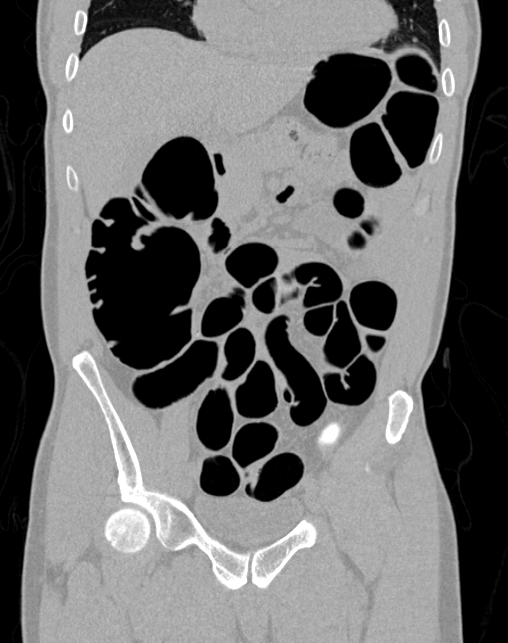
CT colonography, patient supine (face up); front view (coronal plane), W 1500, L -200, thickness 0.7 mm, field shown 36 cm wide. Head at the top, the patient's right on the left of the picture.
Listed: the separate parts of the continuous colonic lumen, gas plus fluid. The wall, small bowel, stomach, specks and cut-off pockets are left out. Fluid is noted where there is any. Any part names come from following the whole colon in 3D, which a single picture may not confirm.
In pixels: boxes by their left, top, right and bottom edges, outlines as x,y pairs in turn, points as (x, y).
15 separate pieces of colon lumen.
1. Cecum, on the patient's right: (l=86, t=198, r=199, b=368); 5.3 cm wide.
2. Ascending colon near the hepatic flexure, on the patient's right: (l=133, t=198, r=154, b=220); 0.5 cm wide.
3. Hepatic flexure, on the patient's right: (l=142, t=137, r=217, b=219); 4.6 cm wide.
4. Sigmoid colon, near the midline: (l=233, t=423, r=276, b=467); 2.5 cm wide.
5. Sigmoid colon, near the midline: (l=236, t=361, r=276, b=417); 2.7 cm wide.
6. Sigmoid colon, near the midline: (l=254, t=453, r=302, b=500); 2.4 cm wide.
7. Transverse colon near the splenic flexure, on the patient's left: (l=304, t=53, r=390, b=126); 4.6 cm wide.
8. Sigmoid colon, on the patient's left: (l=321, t=424, r=339, b=442); 1.0 cm wide; fluid-filled, almost no gas, contrast-tagged, about 700 HU.
9. Transverse colon, on the patient's left: (l=334, t=189, r=363, b=218); 1.8 cm wide.
10. Descending colon, on the patient's left: (l=350, t=123, r=400, b=186); 2.9 cm wide.
11. Transverse colon, on the patient's left: (l=350, t=233, r=363, b=246); 0.7 cm wide.
12. Descending colon, on the patient's left: (l=350, t=281, r=396, b=329); 3.1 cm wide.
13. Junction of the sigmoid and descending colon, on the patient's left: (l=367, t=336, r=384, b=350); 0.9 cm wide.
14. Descending colon, on the patient's left: (l=382, t=92, r=437, b=167); 3.4 cm wide; gas, with bright residue at its wall.
15. Descending colon running into the splenic flexure, on the patient's left: (l=396, t=56, r=436, b=91); 2.0 cm wide.